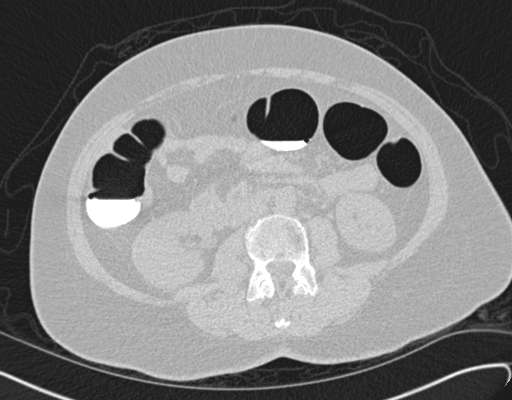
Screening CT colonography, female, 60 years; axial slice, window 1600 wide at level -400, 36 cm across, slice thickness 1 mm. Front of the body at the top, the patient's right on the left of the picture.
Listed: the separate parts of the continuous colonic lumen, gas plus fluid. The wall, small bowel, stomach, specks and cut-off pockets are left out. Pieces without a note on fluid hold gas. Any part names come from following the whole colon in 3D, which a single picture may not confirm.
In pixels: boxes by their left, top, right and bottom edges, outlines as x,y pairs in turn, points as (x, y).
The fluid lies against the back wall of the bowel, so the patient is supine (lying on the back).
The slice lies about 5 cm above the top of the iliac crests. The open lumen of the colon shows in 4 places.
1. Loop of colon, on the patient's right: outline (143,120,159,123,163,136,143,164,143,190,135,196,135,215,116,226,99,225,88,213,89,195,100,189,93,182,95,165,107,154,128,162,127,157,114,149,115,142,128,134,143,146,132,131); 3.1 cm wide; about 30% fluid, contrast-tagged, about 1090 HU, up to 22 mm deep, fluid at (l=88, t=197, r=135, b=227).
2. Loop of colon, near the midline: (l=247, t=89, r=317, b=149); 3.5 cm wide; about 10% fluid, contrast-tagged, about 1240 HU, up to 8 mm deep, fluid at (l=260, t=139, r=305, b=149).
3. Loop of colon, on the patient's left: (l=324, t=103, r=386, b=159); 3.7 cm wide.
4. Loop of colon, on the patient's left: (l=377, t=139, r=420, b=186); 2.8 cm wide.